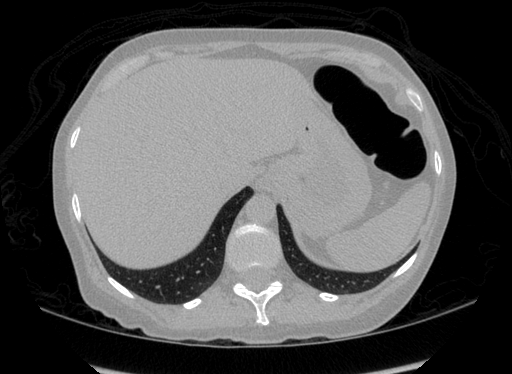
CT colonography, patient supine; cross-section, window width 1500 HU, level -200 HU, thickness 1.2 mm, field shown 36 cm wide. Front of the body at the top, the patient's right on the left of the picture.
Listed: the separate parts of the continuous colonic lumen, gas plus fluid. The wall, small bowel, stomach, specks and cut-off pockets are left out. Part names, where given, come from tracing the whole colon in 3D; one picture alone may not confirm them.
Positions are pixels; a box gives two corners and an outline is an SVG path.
Level: about 16 cm above the top of the iliac crests. Colon lumen: one piece.
1. Left colic (splenic) flexure running into the transverse colon, on the patient's left: outline M327 66L349 71L375 92L392 113L405 119L408 125L400 137L417 131L425 152L424 165L417 174L399 177L376 165V152L367 154L359 147L336 117L333 102L315 87V75Z; 3.3 cm wide; no fluid.
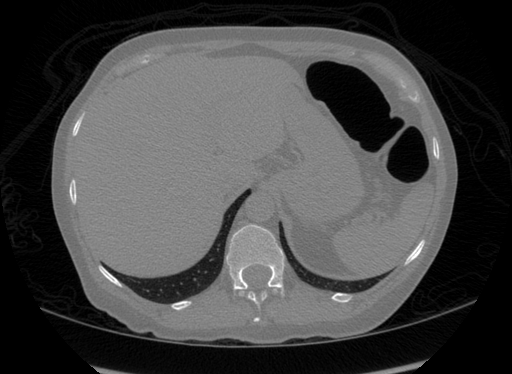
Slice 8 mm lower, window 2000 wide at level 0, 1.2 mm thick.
Colon lumen: 2 pieces.
1. Left colic (splenic) flexure running into the transverse colon, on the patient's left: outline M318 62H333L359 70L382 94L389 107V118L402 121L378 149L371 151L362 147L327 104L313 95L307 82V70Z; 3.6 cm wide; filled with gas.
2. Left colic (splenic) flexure, on the patient's left: x1=387 y1=127 x2=427 y2=181; 2.7 cm wide; gas only.
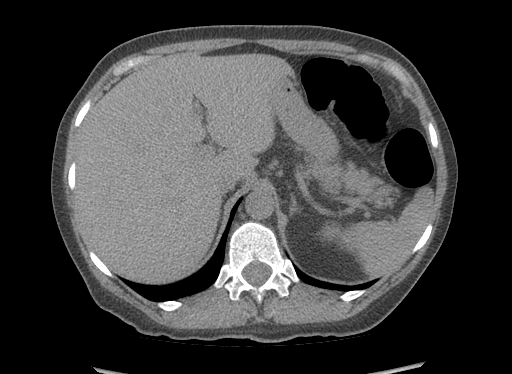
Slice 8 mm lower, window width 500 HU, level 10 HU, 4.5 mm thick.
The open lumen of the colon shows in 2 places.
1. Left colic (splenic) flexure running into the transverse colon, on the patient's left: outline M316 59L341 62L344 75L357 67L370 77L379 89L386 113L377 135H356L336 111L339 101L336 96L330 98L324 107L317 108L311 104L302 71L308 62Z; 3.0 cm wide; gas only.
2. Descending colon running into the left colic (splenic) flexure, on the patient's left: x1=386 y1=130 x2=431 y2=185; 2.9 cm wide; no fluid.